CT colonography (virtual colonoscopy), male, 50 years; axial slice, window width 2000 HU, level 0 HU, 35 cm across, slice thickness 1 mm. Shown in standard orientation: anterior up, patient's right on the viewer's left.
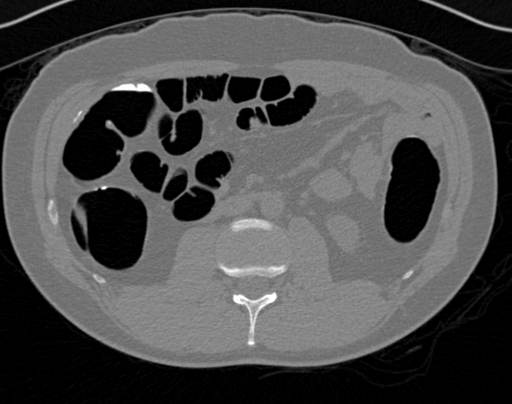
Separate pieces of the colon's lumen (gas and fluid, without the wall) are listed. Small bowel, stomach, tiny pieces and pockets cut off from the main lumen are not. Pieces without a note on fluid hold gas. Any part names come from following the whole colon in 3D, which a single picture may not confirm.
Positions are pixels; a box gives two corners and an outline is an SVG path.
The fluid lies against the anterior wall of the bowel, so the patient is prone (lying on the front).
Level: about 7 cm above the top of the iliac crests. The open lumen of the colon shows in 4 places.
1. Transverse colon, on the patient's right: outline M123 84H144L151 89L153 105L144 127L129 136L111 119H106L104 126L122 141L121 150H115L119 159L98 177L79 178L64 164L65 146L91 108L113 87Z; 3.5 cm wide; fluid fills about 5%, tagged bright, near 1240 HU, up to 6 mm deep, fluid at x1=111 y1=84 x2=151 y2=92.
2. Ascending colon, on the patient's right: x1=72 y1=215 x2=85 y2=249; 0.5 cm wide.
3. Ascending colon, on the patient's right: x1=79 y1=188 x2=146 y2=268; 4.0 cm wide.
4. Descending colon, on the patient's left: x1=385 y1=138 x2=438 y2=241; 3.2 cm wide.
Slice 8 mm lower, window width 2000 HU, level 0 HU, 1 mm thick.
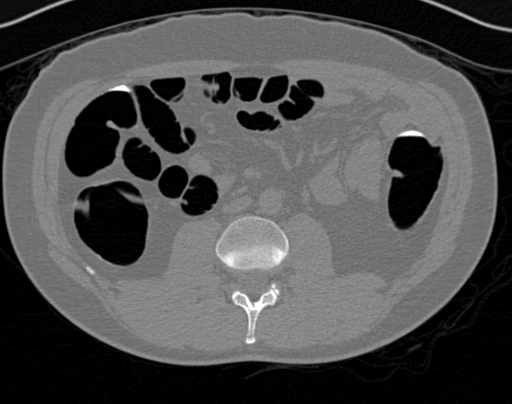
3 separate pieces of colon lumen.
1. Transverse colon, on the patient's right: outline M122 85L129 89L135 122L125 127L107 119L105 125L118 134L114 157L110 163L88 175L75 174L66 162L65 151L77 117L109 88Z; 3.3 cm wide; under 5% fluid, contrast-tagged, about 1100 HU, up to 6 mm deep, fluid at x1=108 y1=85 x2=129 y2=93.
2. Ascending colon, on the patient's right: x1=75 y1=182 x2=147 y2=264; 4.1 cm wide.
3. Descending colon, on the patient's left: x1=389 y1=131 x2=442 y2=227; 2.7 cm wide; about 5% fluid, tagged bright, near 1030 HU, up to 5 mm deep, fluid at x1=398 y1=131 x2=423 y2=137.
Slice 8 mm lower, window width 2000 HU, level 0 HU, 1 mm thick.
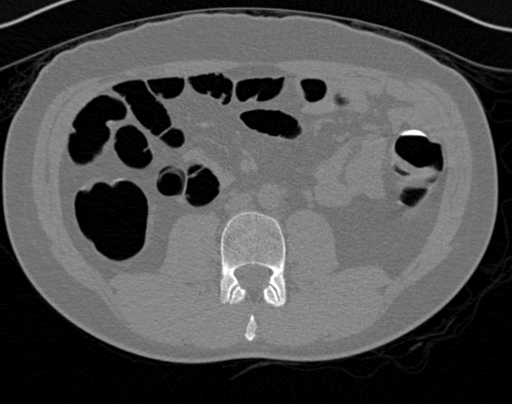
4 separate pieces of colon lumen.
1. Transverse colon, on the patient's right: outline M99 96H107L119 101L124 106L125 113L122 118H110L104 122L108 129L107 139L91 159L82 163L77 162L69 151L70 135L76 132L73 123L87 104Z; 2.2 cm wide.
2. Ascending colon, on the patient's right: x1=75 y1=181 x2=147 y2=259; 4.3 cm wide.
3. Descending colon, on the patient's left: x1=395 y1=130 x2=442 y2=169; 2.1 cm wide; about 10% fluid, contrast-tagged, about 1130 HU, up to 6 mm deep, fluid at x1=401 y1=130 x2=425 y2=137.
4. Descending colon, on the patient's left: x1=403 y1=189 x2=424 y2=204; 0.8 cm wide.